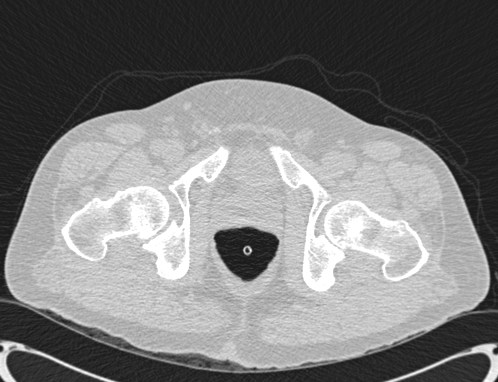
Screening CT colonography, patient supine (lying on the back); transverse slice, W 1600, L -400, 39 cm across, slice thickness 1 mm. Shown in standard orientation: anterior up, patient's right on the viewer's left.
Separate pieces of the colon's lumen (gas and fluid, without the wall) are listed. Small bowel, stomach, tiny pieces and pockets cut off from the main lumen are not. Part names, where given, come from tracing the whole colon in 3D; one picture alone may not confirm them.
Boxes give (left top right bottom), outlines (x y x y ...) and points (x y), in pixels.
Level: about 16 cm below the iliac crests. The open lumen of the colon shows in one place.
1. Rectum, near the midline: (214 227 278 279); 3.6 cm wide; gas only.